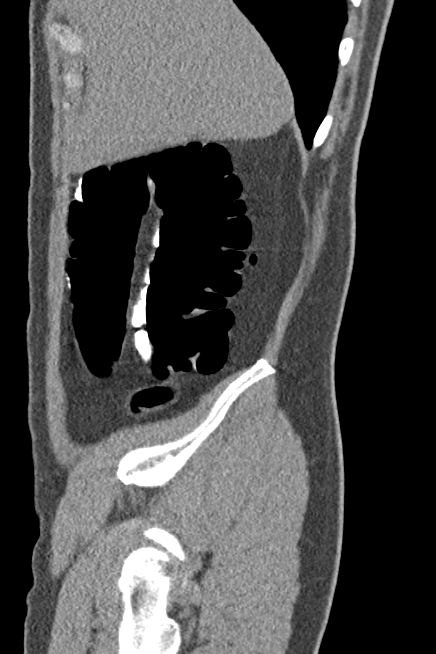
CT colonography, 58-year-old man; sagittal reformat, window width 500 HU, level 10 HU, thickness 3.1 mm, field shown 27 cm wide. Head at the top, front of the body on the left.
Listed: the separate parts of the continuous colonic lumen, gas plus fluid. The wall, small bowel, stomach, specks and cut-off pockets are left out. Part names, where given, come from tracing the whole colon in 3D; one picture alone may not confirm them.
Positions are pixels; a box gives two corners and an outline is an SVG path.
Patient prone (face down): fluid settles along the anterior wall.
The plane lies 9 cm right of the midline. The open lumen of the colon shows in one place.
| Part | Place | Width | Content |
| --- | --- | --- | --- |
| colon | x1=68 y1=144 x2=250 y2=376 | 4.1 cm | 5% of it is fluid, tagged bright, near 760 HU, fluid at x1=76 y1=178 x2=83 y2=200, x1=154 y1=220 x2=162 y2=245, x1=132 y1=264 x2=152 y2=325 and x1=136 y1=331 x2=152 y2=353 |